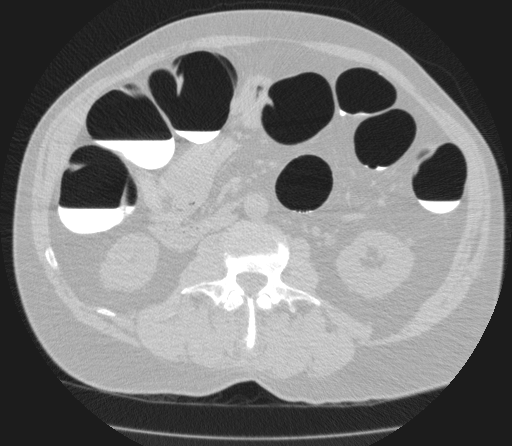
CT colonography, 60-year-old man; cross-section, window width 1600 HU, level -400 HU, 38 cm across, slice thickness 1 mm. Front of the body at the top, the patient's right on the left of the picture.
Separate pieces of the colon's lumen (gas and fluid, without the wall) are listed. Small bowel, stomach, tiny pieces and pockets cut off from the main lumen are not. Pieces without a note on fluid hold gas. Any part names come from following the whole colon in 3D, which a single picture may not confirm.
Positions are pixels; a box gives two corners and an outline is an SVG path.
Position: supine, as the fluid layers on the back side.
Height: about 4 cm above the iliac crests. 9 separate pieces of colon lumen.
1. Ascending colon, on the patient's right: x1=60 y1=146 x2=127 y2=233; 4.4 cm wide; fluid fills about 30%, tagged bright, near 1160 HU, up to 22 mm deep, fluid at x1=61 y1=205 x2=121 y2=233.
2. Transverse colon, on the patient's right: x1=87 y1=90 x2=172 y2=168; 4.2 cm wide; fluid fills about 35%, contrast-tagged, about 1170 HU, up to 24 mm deep, fluid at x1=100 y1=137 x2=172 y2=168.
3. Ascending colon, on the patient's right: x1=128 y1=180 x2=135 y2=203; 0.5 cm wide.
4. Transverse colon, on the patient's right: x1=150 y1=52 x2=235 y2=143; 3.9 cm wide; 10% of it is fluid, contrast-tagged, about 1170 HU, up to 11 mm deep, fluid at x1=178 y1=129 x2=218 y2=143.
5. Sigmoid colon, on the patient's left: x1=262 y1=73 x2=333 y2=143; 4.4 cm wide.
6. Sigmoid colon, on the patient's left: x1=276 y1=155 x2=331 y2=210; 3.8 cm wide.
7. Sigmoid colon, on the patient's left: x1=336 y1=68 x2=395 y2=113; 3.1 cm wide; gas-filled; some tagged residue lies along the wall.
8. Sigmoid colon, on the patient's left: x1=355 y1=109 x2=415 y2=167; 3.6 cm wide; gas-filled; some tagged residue lies along the wall.
9. Descending colon, on the patient's left: x1=413 y1=144 x2=465 y2=212; 3.5 cm wide; 15% of it is fluid, tagged bright, near 1140 HU, up to 10 mm deep, fluid at x1=420 y1=199 x2=458 y2=212.